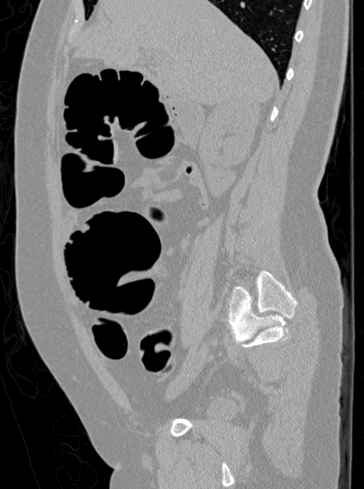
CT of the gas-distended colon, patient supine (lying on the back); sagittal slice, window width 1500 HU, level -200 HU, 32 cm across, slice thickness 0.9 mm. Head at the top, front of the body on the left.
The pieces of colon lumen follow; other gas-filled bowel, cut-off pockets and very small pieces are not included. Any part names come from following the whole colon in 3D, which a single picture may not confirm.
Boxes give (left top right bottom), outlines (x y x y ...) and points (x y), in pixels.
The plane lies 6 cm right of the midline. 5 separate pieces of colon lumen.
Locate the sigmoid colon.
(92 319 126 358), 2.5 cm wide, filled with gas; (141 331 170 371), 1.7 cm wide, gas-filled, no fluid.
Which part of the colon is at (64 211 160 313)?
Cecum near the ascending colon, 5.4 cm wide, filled with gas.
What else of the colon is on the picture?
Transverse colon, (61 154 123 207), 3.0 cm wide, no fluid.
Stretch from the transverse colon to the ascending colon, (64 69 173 163), 3.8 cm wide, a little fluid, about 140 HU, up to 6 mm deep, fluid at (112 144 118 160).